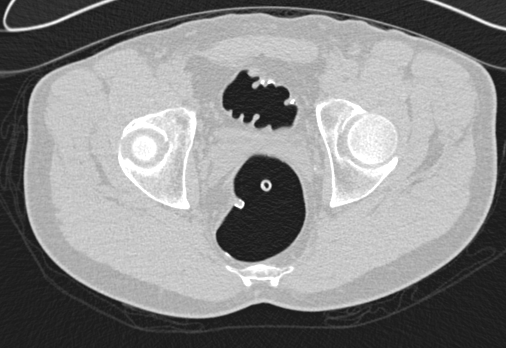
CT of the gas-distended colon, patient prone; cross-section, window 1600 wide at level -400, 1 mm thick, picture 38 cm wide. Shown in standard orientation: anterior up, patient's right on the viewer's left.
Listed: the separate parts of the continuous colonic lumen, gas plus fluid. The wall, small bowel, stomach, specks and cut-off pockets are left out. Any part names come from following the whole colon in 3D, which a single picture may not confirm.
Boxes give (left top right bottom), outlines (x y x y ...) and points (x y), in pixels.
The slice lies about 13 cm below the top of the iliac crests. The open lumen of the colon shows in 2 places.
| Part | Side | Place | Width | Content |
| --- | --- | --- | --- | --- |
| rectum | near the midline | (216 156 304 261) | 4.5 cm | gas, with bright residue at its wall |
| sigmoid colon | near the midline | outline (242 71 250 78 257 77 250 85 254 90 260 85 265 88 271 84 275 88 283 87 287 90 288 96 282 103 289 106 293 101 291 105 296 109 291 124 273 128 267 123 258 127 255 123 260 118 259 113 255 112 249 121 244 121 243 112 234 117 233 110 225 108 225 90) | 2.2 cm | gas, with bright residue at its wall |
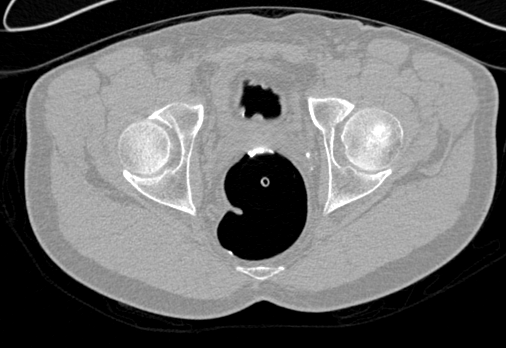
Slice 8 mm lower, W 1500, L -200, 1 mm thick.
The open lumen of the colon shows in 2 places.
| Part | Side | Place | Width | Content |
| --- | --- | --- | --- | --- |
| rectum | near the midline | (218 148 306 259) | 5.0 cm | a little fluid, tagged bright, near 660 HU, up to 8 mm deep, fluid at (247 148 275 158) |
| sigmoid colon | near the midline | (242 86 279 117) | 1.9 cm | gas-filled, no fluid |
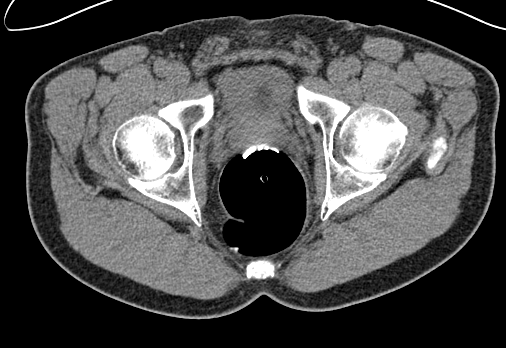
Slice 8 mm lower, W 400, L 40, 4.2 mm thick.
One piece of colon lumen.
| Part | Side | Place | Width | Content |
| --- | --- | --- | --- | --- |
| rectum | near the midline | (220 147 304 253) | 5.4 cm | under 5% fluid, tagged (290 HU), up to 6 mm deep, fluid at (257 147 279 154) and (241 149 255 159) |